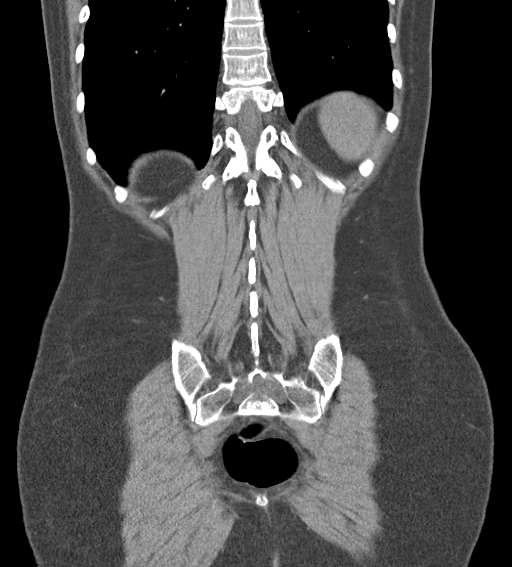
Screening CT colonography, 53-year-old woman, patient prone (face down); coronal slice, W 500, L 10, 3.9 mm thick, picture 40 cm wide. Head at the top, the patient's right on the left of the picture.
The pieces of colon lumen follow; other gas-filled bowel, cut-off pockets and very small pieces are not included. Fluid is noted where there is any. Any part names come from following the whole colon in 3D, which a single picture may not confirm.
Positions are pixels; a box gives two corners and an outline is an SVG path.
One piece of colon lumen.
1. Rectum near the sigmoid colon, near the midline: x1=225 y1=439 x2=294 y2=485; 3.5 cm wide.